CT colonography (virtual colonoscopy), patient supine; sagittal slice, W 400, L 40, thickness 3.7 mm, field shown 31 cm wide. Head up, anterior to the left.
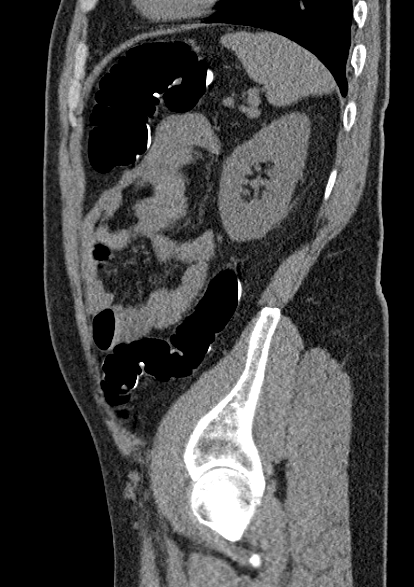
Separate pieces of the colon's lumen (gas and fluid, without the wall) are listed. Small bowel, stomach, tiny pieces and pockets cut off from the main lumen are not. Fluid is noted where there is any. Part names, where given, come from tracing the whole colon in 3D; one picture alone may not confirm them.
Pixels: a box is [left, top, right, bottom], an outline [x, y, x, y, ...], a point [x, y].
The plane lies 9 cm left of the midline. Colon lumen: 2 pieces.
Splenic flexure running into the transverse colon at outline [158, 43, 167, 47, 175, 43, 186, 45, 187, 53, 196, 57, 194, 65, 203, 62, 211, 80, 186, 110, 171, 108, 165, 99, 170, 89, 183, 83, 182, 74, 175, 75, 160, 92, 152, 92, 150, 95, 157, 99, 152, 112, 144, 114, 145, 120, 137, 121, 149, 127, 151, 139, 147, 147, 142, 152, 134, 151, 138, 156, 130, 162, 99, 170, 91, 162, 89, 149, 95, 128, 101, 126, 94, 124, 91, 116, 96, 106, 115, 108, 97, 100, 101, 81, 107, 74, 113, 74, 114, 66, 124, 69, 119, 61, 128, 59, 131, 50]: 3.5 cm wide, a little fluid, tagged bright, near 860 HU, up to 5 mm deep, fluid at [205, 70, 211, 85]. Stretch from the sigmoid colon to the descending colon at outline [228, 274, 240, 284, 239, 301, 221, 328, 212, 332, 213, 338, 195, 366, 187, 362, 189, 373, 162, 379, 147, 371, 143, 360, 137, 360, 140, 372, 132, 372, 133, 385, 124, 381, 117, 388, 123, 391, 112, 394, 125, 400, 112, 403, 103, 387, 103, 382, 113, 386, 104, 368, 109, 355, 114, 357, 120, 345, 129, 347, 140, 341, 156, 340, 166, 344, 171, 357, 175, 353, 186, 360, 186, 353, 171, 338, 195, 314, 210, 285]: 2.4 cm wide, under 5% fluid, tagged (400 HU), up to 4 mm deep, fluid at [236, 282, 241, 302].